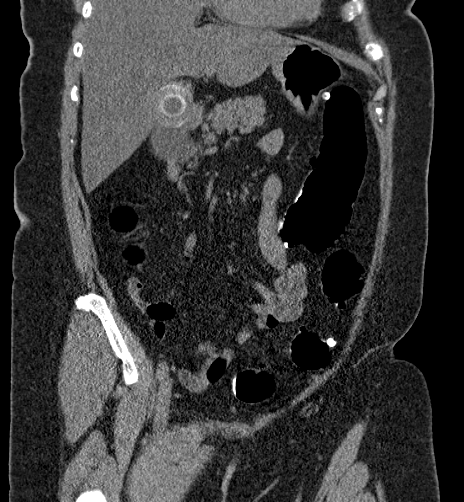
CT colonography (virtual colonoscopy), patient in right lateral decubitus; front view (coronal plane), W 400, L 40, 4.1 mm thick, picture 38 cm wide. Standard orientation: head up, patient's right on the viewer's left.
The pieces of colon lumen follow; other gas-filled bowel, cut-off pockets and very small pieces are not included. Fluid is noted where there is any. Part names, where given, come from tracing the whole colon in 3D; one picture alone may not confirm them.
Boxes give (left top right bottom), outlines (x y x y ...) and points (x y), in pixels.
The open lumen of the colon shows in 5 places.
1. Cecum, on the patient's right: (114 209 133 228); 1.4 cm wide.
2. Sigmoid colon, near the midline: (233 373 271 400); 2.0 cm wide; fluid fills about 5%, tagged bright, near 390 HU, up to 3 mm deep, fluid at (233 379 236 389).
3. Transverse colon near the left colic (splenic) flexure, on the patient's left: outline (338 89 348 89 357 98 364 156 347 222 336 238 329 241 331 244 317 250 305 241 293 243 285 239 283 231 289 209 304 195 303 189 314 170 330 172 313 165 312 159 318 163 323 141 331 134 325 132 325 116 331 94); 4.1 cm wide; gas-filled; some tagged residue lies along the wall.
4. Sigmoid colon, on the patient's left: (292 335 327 368); 2.4 cm wide.
5. Sigmoid-descending junction, on the patient's left: (324 252 359 297); 2.6 cm wide.